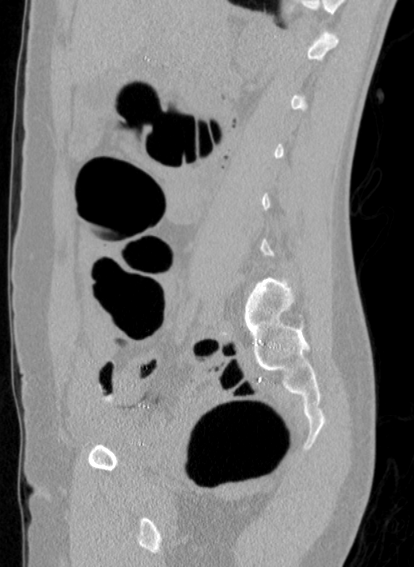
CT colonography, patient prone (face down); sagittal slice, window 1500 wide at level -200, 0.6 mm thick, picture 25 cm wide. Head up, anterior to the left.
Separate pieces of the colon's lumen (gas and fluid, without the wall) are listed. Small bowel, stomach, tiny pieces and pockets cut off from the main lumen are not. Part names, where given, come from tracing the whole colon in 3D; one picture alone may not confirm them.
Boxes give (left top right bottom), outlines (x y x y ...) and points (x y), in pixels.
The plane lies 2 cm right of the midline. 7 separate pieces of colon lumen.
1. Transverse colon: (76 157 164 238); 4.0 cm wide; filled with gas.
2. Cecum: outline (104 257 112 260 122 271 149 277 158 284 162 291 162 319 151 334 143 338 128 335 96 297 94 286 97 281 93 268); 3.2 cm wide; gas-filled, no fluid.
3. Cecum: (100 363 111 391); 0.6 cm wide; gas-filled, no fluid.
4. Transverse colon running into the right colic (hepatic) flexure: outline (132 84 150 88 161 112 192 117 193 160 188 162 183 151 180 163 174 166 149 154 147 140 153 132 153 124 143 122 140 127 131 127 118 110 121 92); 2.4 cm wide; no fluid.
5. Cecum near the ascending colon: (123 236 171 272); 2.1 cm wide; no fluid.
6. Rectum: (187 402 288 486); 4.6 cm wide; no fluid.
7. Right colic (hepatic) flexure: (200 123 211 155); 0.7 cm wide; no fluid.